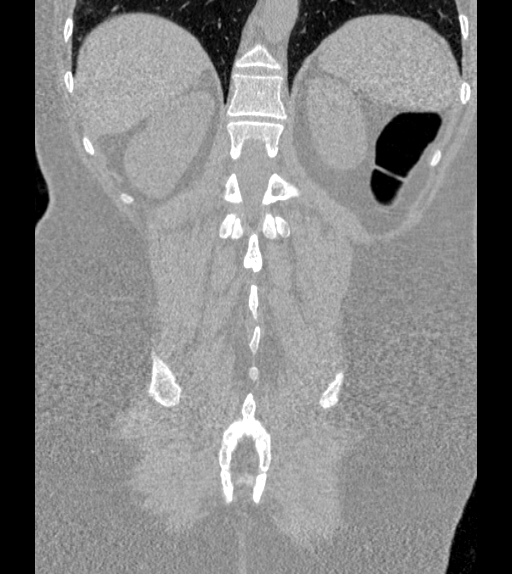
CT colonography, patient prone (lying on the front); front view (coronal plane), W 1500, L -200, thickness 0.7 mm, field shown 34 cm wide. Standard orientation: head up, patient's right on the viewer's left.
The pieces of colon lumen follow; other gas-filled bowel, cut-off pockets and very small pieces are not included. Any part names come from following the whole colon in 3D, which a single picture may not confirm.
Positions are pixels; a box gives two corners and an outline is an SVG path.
2 separate pieces of colon lumen.
1. Descending colon near the left colic (splenic) flexure, on the patient's left: outline M375 169L381 173L388 175L389 177L399 180L400 182L398 187L394 191V194L385 203L377 199L372 189L371 180Z; 1.5 cm wide; gas only.
2. Descending colon running into the left colic (splenic) flexure, on the patient's left: x1=376 y1=113 x2=440 y2=176; 2.9 cm wide; filled with gas.